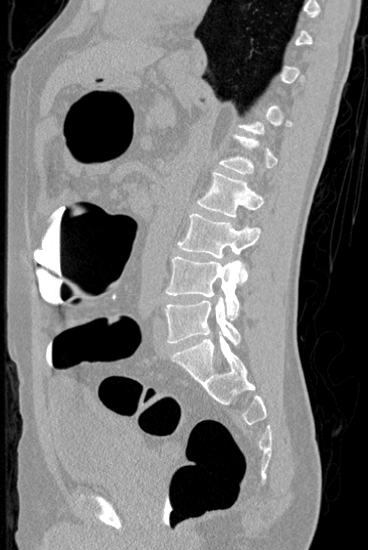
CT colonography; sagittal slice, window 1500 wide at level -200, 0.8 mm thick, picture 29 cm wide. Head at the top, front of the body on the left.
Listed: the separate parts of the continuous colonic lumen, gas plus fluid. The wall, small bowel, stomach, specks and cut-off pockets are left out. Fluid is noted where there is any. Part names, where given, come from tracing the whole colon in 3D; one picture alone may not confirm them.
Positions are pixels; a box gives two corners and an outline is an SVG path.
Patient prone (face down): fluid settles along the anterior wall.
The plane lies 2 cm left of the midline. The open lumen of the colon shows in 6 places.
Colon at x1=34 y1=203 x2=136 y2=301: 5.6 cm wide, 30% of it is fluid, contrast-tagged, about 750 HU, up to 26 mm deep, fluid at x1=34 y1=207 x2=66 y2=301. Colon at x1=47 y1=316 x2=140 y2=368: 3.1 cm wide, fluid fills about 5%, contrast-tagged, about 820 HU, up to 5 mm deep, fluid at x1=47 y1=342 x2=53 y2=366. Colon at x1=64 y1=91 x2=133 y2=162: 5.3 cm wide. Colon at x1=99 y1=376 x2=141 y2=415: 2.7 cm wide. Colon at x1=139 y1=397 x2=179 y2=435: 2.5 cm wide. Colon at outline M207 420L221 424L243 456L245 468L236 499L228 507L207 509L173 526L167 525L163 517L166 501L170 499L171 480L180 468L196 464L187 457L188 440L193 428Z: 4.0 cm wide, a little fluid, tagged bright, near 770 HU, up to 9 mm deep, fluid at x1=163 y1=500 x2=173 y2=525.